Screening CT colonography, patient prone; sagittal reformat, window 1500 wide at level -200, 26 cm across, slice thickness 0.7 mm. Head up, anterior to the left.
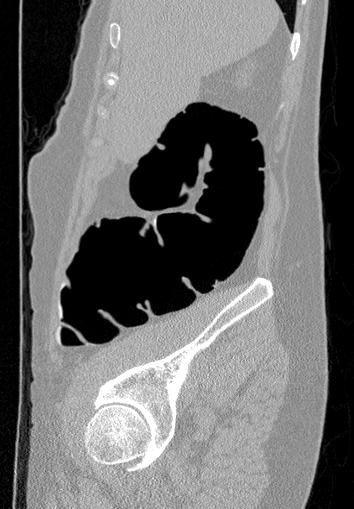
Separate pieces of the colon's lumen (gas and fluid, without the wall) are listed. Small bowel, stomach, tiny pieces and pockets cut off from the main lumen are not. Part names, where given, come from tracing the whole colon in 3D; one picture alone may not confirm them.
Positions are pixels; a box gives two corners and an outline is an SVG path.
The plane lies 9 cm right of the midline. Colon lumen: 2 pieces.
1. Cecum: x1=55 y1=327 x2=82 y2=344; 1.2 cm wide; fluid fills about 25%, tagged (330 HU), up to 6 mm deep, fluid at x1=55 y1=327 x2=62 y2=343.
2. Stretch from the hepatic flexure to the cecum: outline M194 103L255 126L250 140L262 148L264 164L257 170L263 173V190L250 241L236 268L215 279L209 291L180 277L195 296L185 307L156 314L146 298L145 308L140 302L135 307L147 319L132 326L99 308L118 332L108 341H88L62 320L58 303L60 286L71 289L66 271L91 226L98 229L104 218L140 217L138 234L144 237L150 225L162 248L160 215L188 213L212 222L196 210L209 187L205 174L213 170L208 142L194 183L180 185L178 197L186 195L182 203L147 210L130 192L139 160L155 146L166 148L158 139L170 120Z; 5.9 cm wide; under 5% fluid, contrast-tagged, about 400 HU, up to 4 mm deep, fluid at x1=58 y1=303 x2=63 y2=316.